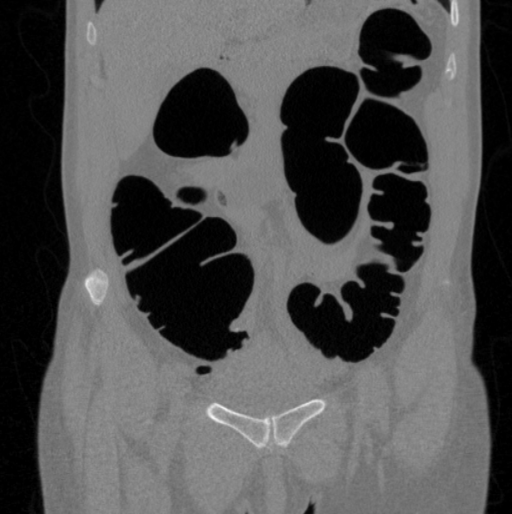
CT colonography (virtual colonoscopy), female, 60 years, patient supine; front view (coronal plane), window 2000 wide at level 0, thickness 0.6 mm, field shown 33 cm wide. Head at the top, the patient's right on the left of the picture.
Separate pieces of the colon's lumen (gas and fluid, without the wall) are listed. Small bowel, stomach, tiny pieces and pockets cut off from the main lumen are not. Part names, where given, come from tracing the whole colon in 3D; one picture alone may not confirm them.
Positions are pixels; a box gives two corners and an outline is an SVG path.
The open lumen of the colon shows in 9 places.
| Part | Side | Place | Width | Content |
| --- | --- | --- | --- | --- |
| ascending colon near the cecum | on the patient's right | outline M129 176L151 182L170 202L171 208L194 211L200 216L156 249L124 263L134 248L118 254L112 232V210L119 204L113 201L115 191L123 178Z | 3.8 cm | no fluid |
| cecum near the ascending colon | on the patient's right | outline M208 217L227 223L235 242L230 249L210 255L198 265L241 255L252 271L250 291L227 326L229 332H245L246 336L239 347H228L212 360L194 355L164 336L160 331L166 326L155 327L148 317L151 312L139 308L142 297L138 293L132 295L126 277Z | 4.8 cm | filled with gas |
| hepatic flexure | on the patient's right | x1=154 y1=69 x2=247 y2=156 | 4.9 cm | no fluid |
| transverse colon | on the patient's right | x1=179 y1=188 x2=202 y2=202 | 0.9 cm | no fluid |
| sigmoid colon | on the patient's left | x1=281 y1=67 x2=360 y2=242 | 4.1 cm | no fluid |
| transverse colon | on the patient's left | outline M369 264H381L387 273L402 281L399 292H388L398 298L396 315L379 313L393 321L389 335L356 361L345 360L337 353L325 355L292 320L288 308L290 294L300 284H311L319 291L313 307L320 306L329 294L341 308L344 320L350 323L354 311L343 297L342 288L348 282L365 288L359 269Z | 2.6 cm | filled with gas |
| sigmoid colon | on the patient's left | x1=346 y1=100 x2=426 y2=172 | 3.9 cm | gas-filled, no fluid |
| left colic (splenic) flexure | on the patient's left | x1=359 y1=9 x2=429 y2=95 | 2.7 cm | gas only |
| sigmoid colon near the descending colon | on the patient's left | outline M389 173L407 181L420 182L425 190L423 201L429 210L426 229L415 232L420 239L410 241L413 247H421V252L404 271L399 270L397 258L382 249L383 241L372 234V227L390 231L395 223L373 219L368 209L371 197L382 196L385 192L374 187L375 178Z | 2.7 cm | filled with gas |